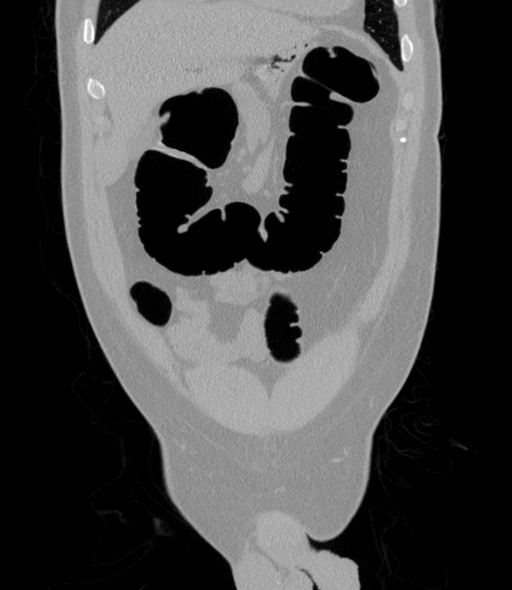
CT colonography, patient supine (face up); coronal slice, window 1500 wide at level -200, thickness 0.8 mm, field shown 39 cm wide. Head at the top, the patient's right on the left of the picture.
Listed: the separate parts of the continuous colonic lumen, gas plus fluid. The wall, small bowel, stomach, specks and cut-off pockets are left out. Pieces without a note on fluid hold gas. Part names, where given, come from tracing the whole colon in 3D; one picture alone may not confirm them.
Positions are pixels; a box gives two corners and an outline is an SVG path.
4 separate pieces of colon lumen.
1. Cecum, on the patient's right: x1=131 y1=283 x2=170 y2=324; 2.2 cm wide.
2. Transverse colon, across the midline: outline M319 47L330 58L341 47L363 59L378 85L365 101L325 87L330 100L351 110L349 121L336 125L349 140L346 158L339 159L345 164L344 190L334 194L343 200L341 214L334 215L340 220L336 239L304 270L263 269L246 257L210 274L204 269L182 274L161 264L139 234L135 177L142 156L159 152L205 173L209 198L183 215L187 221L176 227L178 234L216 209L224 222L226 205L243 203L259 215L256 231L265 243L267 216L273 213L284 223L280 212L289 213L280 198L293 185L284 175L288 141L296 134L290 127L292 109L311 105L293 99L292 85L297 77L318 82L303 65Z; 4.6 cm wide.
3. Transverse colon running into the right colic (hepatic) flexure, on the patient's right: x1=160 y1=88 x2=237 y2=167; 4.7 cm wide.
4. Sigmoid colon, near the midline: x1=265 y1=295 x2=300 y2=360; 2.1 cm wide.